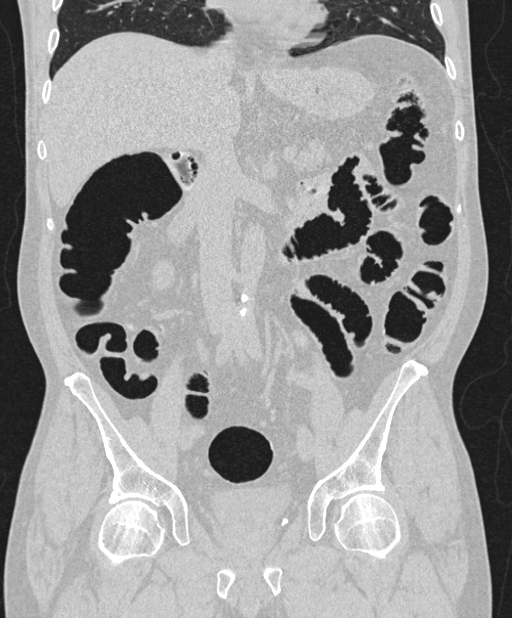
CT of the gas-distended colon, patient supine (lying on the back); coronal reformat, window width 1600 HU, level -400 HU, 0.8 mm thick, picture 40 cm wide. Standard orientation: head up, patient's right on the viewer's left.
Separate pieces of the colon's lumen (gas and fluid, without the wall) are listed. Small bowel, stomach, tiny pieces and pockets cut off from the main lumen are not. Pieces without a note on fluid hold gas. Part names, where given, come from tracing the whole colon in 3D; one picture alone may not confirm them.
Pixels: a box is [left, top, right, bottom], an outline [x, y, x, y, ...], a point [x, y].
The open lumen of the colon shows in 11 places.
1. Right colic (hepatic) flexure running into the ascending colon, on the patient's right: outline [142, 152, 155, 153, 160, 158, 181, 194, 159, 217, 151, 219, 142, 211, 142, 219, 138, 218, 137, 223, 124, 219, 131, 227, 125, 233, 130, 240, 128, 252, 109, 274, 107, 289, 98, 298, 99, 308, 81, 312, 78, 307, 84, 301, 66, 294, 60, 285, 64, 274, 78, 272, 61, 263, 62, 251, 73, 248, 62, 240, 62, 232, 68, 229, 67, 214, 97, 170, 114, 159]; 4.6 cm wide.
2. Transverse colon running into the right colic (hepatic) flexure, on the patient's right: [173, 151, 196, 185]; 1.5 cm wide; both gas and fluid.
3. Sigmoid colon, on the patient's right: [186, 395, 207, 416]; 1.4 cm wide.
4. Sigmoid colon, on the patient's right: [188, 374, 207, 392]; 1.1 cm wide.
5. Upper rectum or lowest sigmoid colon, near the midline: [209, 427, 271, 482]; 4.2 cm wide.
6. Descending colon near the splenic flexure, on the patient's left: outline [412, 105, 418, 107, 422, 114, 418, 122, 423, 129, 426, 129, 427, 134, 421, 136, 420, 132, 416, 131, 412, 136, 421, 145, 412, 143, 410, 146, 413, 150, 422, 151, 424, 157, 419, 163, 409, 164, 410, 175, 406, 181, 392, 183, 386, 177, 380, 146, 403, 134, 397, 128, 392, 130, 387, 128, 389, 119, 395, 115, 395, 109, 402, 111]; 2.4 cm wide.
7. Descending colon, on the patient's left: [385, 292, 425, 341]; 2.8 cm wide.
8. Descending colon, on the patient's left: [408, 288, 432, 307]; 0.5 cm wide.
9. Descending colon, on the patient's left: [412, 271, 444, 294]; 1.5 cm wide.
10. Descending colon, on the patient's left: [419, 196, 452, 244]; 2.1 cm wide.
11. Descending colon, on the patient's left: [425, 262, 442, 270]; 0.6 cm wide.